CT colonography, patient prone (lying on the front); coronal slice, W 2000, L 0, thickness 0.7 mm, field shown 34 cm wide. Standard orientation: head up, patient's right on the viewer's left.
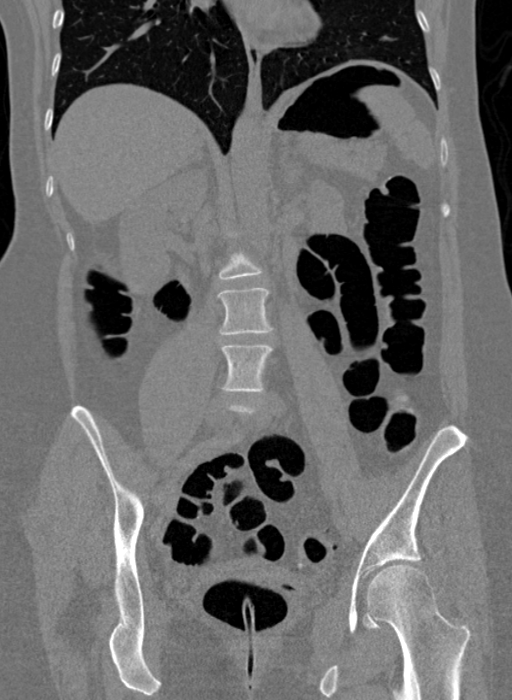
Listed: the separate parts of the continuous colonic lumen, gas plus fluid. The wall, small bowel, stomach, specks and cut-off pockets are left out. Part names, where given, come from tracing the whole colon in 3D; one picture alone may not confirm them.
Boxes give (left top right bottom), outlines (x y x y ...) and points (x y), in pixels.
Colon lumen: 6 pieces.
| Part | Side | Place | Width | Content |
| --- | --- | --- | --- | --- |
| ascending colon near the hepatic flexure | on the patient's right | (86 271 131 334) | 2.0 cm | no fluid |
| ascending colon | on the patient's right | (103 337 126 354) | 1.1 cm | no fluid |
| rectum | near the midline | outline (224 582 247 584 278 594 285 602 285 615 271 626 256 629 255 606 246 593 240 606 243 623 241 627 223 621 205 609 204 599 209 589) | 2.3 cm | no fluid |
| sigmoid colon | on the patient's left | (304 539 325 562) | 1.1 cm | no fluid |
| left colic (splenic) flexure running into the transverse colon | on the patient's left | outline (394 177 412 182 418 198 417 203 407 206 418 211 412 239 397 245 411 247 414 253 414 262 401 269 419 273 419 279 413 282 419 292 401 297 424 304 419 317 408 319 423 331 421 368 416 372 396 371 382 357 381 352 389 346 383 340 385 331 397 322 390 305 395 296 381 293 378 275 384 269 374 262 364 235 369 223 365 201 373 189 389 196 386 184) | 3.0 cm | gas-filled, no fluid |
| sigmoid-descending junction | on the patient's left | (385 413 415 450) | 1.8 cm | filled with gas |